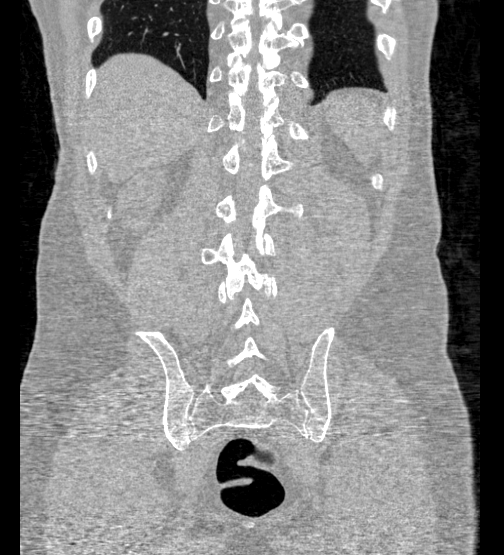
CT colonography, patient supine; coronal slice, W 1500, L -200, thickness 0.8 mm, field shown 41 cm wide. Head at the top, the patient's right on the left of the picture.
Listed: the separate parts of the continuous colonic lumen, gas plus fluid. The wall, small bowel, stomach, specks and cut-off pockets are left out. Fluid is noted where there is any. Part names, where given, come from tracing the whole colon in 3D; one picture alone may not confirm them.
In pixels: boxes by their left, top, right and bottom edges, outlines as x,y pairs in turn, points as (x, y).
The open lumen of the colon shows in one place.
1. Colon, near the midline: outline (237,439,249,441,254,451,235,463,270,473,283,489,283,498,279,504,260,515,252,516,234,510,221,497,224,489,248,486,254,480,250,476,221,482,217,478,220,454,229,442); 2.8 cm wide.